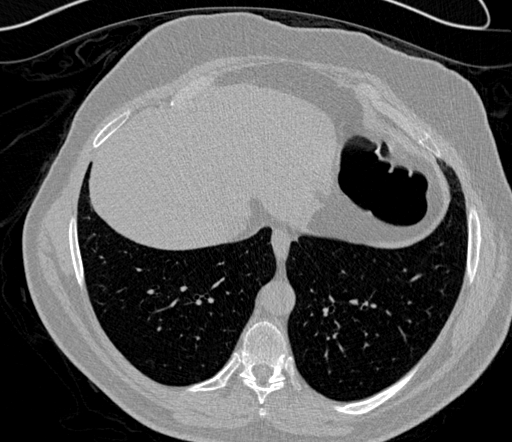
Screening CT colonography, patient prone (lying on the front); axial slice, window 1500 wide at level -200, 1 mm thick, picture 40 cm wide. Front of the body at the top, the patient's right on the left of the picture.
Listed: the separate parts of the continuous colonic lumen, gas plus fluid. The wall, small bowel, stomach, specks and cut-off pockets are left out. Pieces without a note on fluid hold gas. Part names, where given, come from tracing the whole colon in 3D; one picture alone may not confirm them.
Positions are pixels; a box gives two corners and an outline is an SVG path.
The slice lies about 24 cm above the top of the iliac crests. The open lumen of the colon shows in one place.
Splenic flexure running into the transverse colon, on the patient's left, at x1=338 y1=145 x2=426 y2=224: 3.9 cm wide.
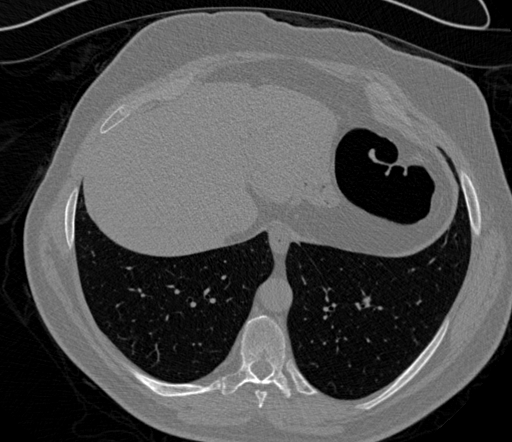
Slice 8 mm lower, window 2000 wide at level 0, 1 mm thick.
Colon lumen: one piece.
Splenic flexure running into the transverse colon, on the patient's left, at outline M357 129L368 130L394 145L397 155L392 162L378 159L373 147L367 151L373 163L387 166L385 176L394 166L403 168V176L410 166L426 171L433 191L423 217L411 223L397 222L367 211L342 192L335 172L336 151L343 137Z: 3.7 cm wide.
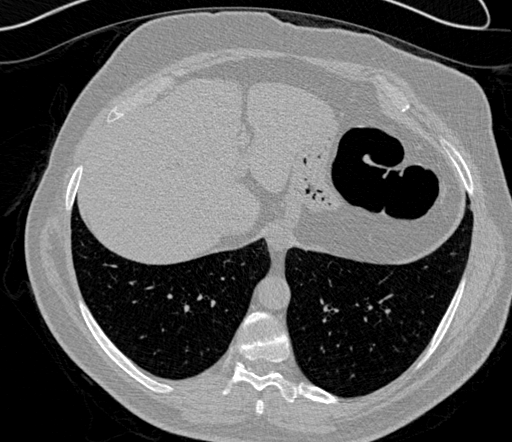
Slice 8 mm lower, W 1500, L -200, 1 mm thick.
Colon lumen: one piece.
Splenic flexure running into the transverse colon, on the patient's left, at outline M353 128L377 129L402 147L401 160L391 166L375 162L369 153L362 155L365 164L385 169L383 179L390 171H398L402 177L410 166L434 174L437 195L423 214L415 218L395 217L384 206L373 211L352 204L339 192L332 178L333 163L340 140Z: 3.3 cm wide.